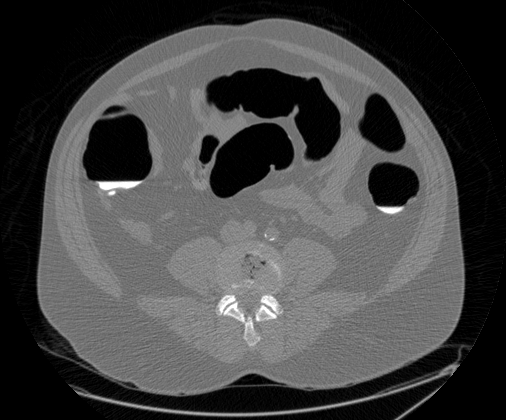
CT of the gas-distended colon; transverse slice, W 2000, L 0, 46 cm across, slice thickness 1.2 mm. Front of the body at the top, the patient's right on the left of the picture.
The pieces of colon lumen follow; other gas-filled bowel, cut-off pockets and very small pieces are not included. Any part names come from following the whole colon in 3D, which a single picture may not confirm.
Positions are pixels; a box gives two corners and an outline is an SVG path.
The fluid lies against the posterior wall of the bowel, so the patient is supine (face up).
Level: about 1 cm above the iliac crests. Colon lumen: 6 pieces.
Cecum, on the patient's right, at x1=83 y1=115 x2=151 y2=194: 5.8 cm wide, 10% of it is fluid, tagged (1070 HU), up to 14 mm deep, fluid at x1=96 y1=180 x2=141 y2=194. Cecum, on the patient's right, at x1=105 y1=107 x2=121 y2=113: 0.5 cm wide, gas only. Sigmoid colon, across the midline, at outline M253 69H273L306 81L318 80L339 114V136L324 156H307V144L295 121L297 103L287 115L263 117L244 110L241 103L225 111L208 100L207 88L212 81Z: 4.4 cm wide, gas-filled, no fluid. Sigmoid colon, across the midline, at outline M263 123L275 124L285 132L292 147L291 161L278 169L271 163L267 173L256 182L232 195H217L210 177L219 149L245 128Z: 4.5 cm wide, no fluid. Descending colon near the sigmoid colon, on the patient's left, at outline M374 94L379 95L386 101L402 131L404 142L396 150L390 151L381 148L363 136L361 132L360 124L364 119L367 101Z: 3.2 cm wide, gas-filled, no fluid. Sigmoid colon, on the patient's left, at x1=368 y1=163 x2=418 y2=214: 3.8 cm wide, about 10% fluid, tagged (930 HU), up to 10 mm deep, fluid at x1=378 y1=204 x2=402 y2=214.